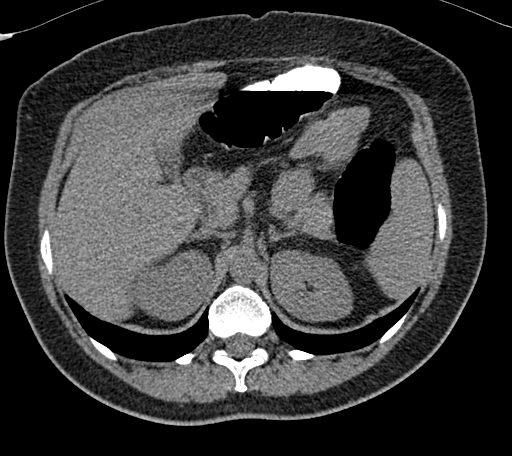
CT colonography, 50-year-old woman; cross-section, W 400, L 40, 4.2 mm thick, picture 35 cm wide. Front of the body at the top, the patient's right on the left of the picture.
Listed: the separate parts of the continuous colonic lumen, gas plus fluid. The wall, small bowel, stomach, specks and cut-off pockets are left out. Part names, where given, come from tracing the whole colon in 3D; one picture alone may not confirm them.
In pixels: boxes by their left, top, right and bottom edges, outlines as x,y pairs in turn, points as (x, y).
Patient prone (lying on the front): fluid settles along the anterior wall.
Level: about 14 cm above the iliac crests. 3 separate pieces of colon lumen.
1. Transverse colon, near the midline: (l=202, t=117, r=224, b=139); 0.9 cm wide; gas only.
2. Transverse colon, near the midline: outline (307,66,332,70,329,96,317,107,300,112,286,128,281,124,278,135,271,137,265,133,255,144,235,143,215,105,241,93,247,86,271,82); 3.5 cm wide; about 30% fluid, tagged bright, near 790 HU, up to 19 mm deep, fluid at (l=242, t=66, r=332, b=93).
3. Left colic (splenic) flexure, on the patient's left: (l=335, t=145, r=392, b=244); 3.7 cm wide; gas only.